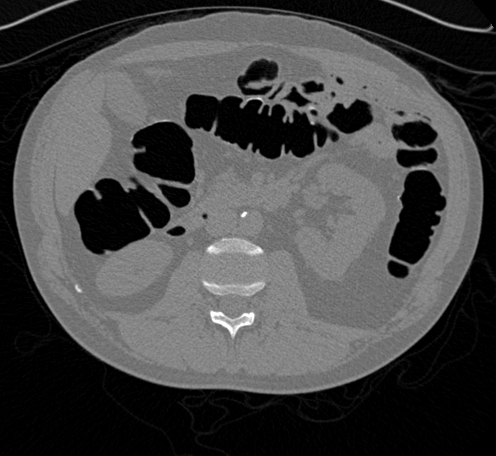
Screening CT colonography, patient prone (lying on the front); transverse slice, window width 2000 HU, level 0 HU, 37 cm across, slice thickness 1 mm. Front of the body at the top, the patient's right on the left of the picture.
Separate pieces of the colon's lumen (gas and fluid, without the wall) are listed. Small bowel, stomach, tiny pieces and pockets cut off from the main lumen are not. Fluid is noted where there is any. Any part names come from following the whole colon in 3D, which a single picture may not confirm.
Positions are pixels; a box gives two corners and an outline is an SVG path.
The slice lies about 6 cm above the top of the iliac crests. 6 separate pieces of colon lumen.
Hepatic flexure running into the ascending colon, on the patient's right, at outline M103 179L118 182L126 193L140 185L167 208L168 220L156 227L138 206L148 233L117 249L93 252L82 239L75 204L86 191L100 200L102 194L96 184Z: 3.9 cm wide. Transverse colon near the hepatic flexure, on the patient's right, at x1=132 y1=122 x2=194 y2=183: 3.4 cm wide. Hepatic flexure, on the patient's right, at outline M159 185H165L168 187L186 190L189 195V200L186 204L182 206H177L167 198Z: 1.3 cm wide. Transverse colon, across the midline, at outline M191 95L214 97L219 102L236 97L241 99L240 109L249 101L258 100L261 103L257 113L266 105L269 117L273 107L280 105L284 110L281 117L284 124L287 120L290 124L294 121V111L304 113L310 125L318 124L326 130V136L320 146L314 131L313 150L303 156H297L291 149L286 152L282 143L278 156L267 157L258 147L253 151L251 141L242 148L216 135V116L209 130L188 126L186 103Z: 2.7 cm wide, gas-filled; some tagged residue lies along the wall. Descending colon, on the patient's left, at x1=388 y1=261 x2=407 y2=276: 1.0 cm wide. Descending colon, on the patient's left, at outline M415 171L432 174L445 204L434 211L439 220L429 227L432 233L428 236L426 249L411 263L391 254L389 250L404 207L401 197L405 181Z: 2.8 cm wide.
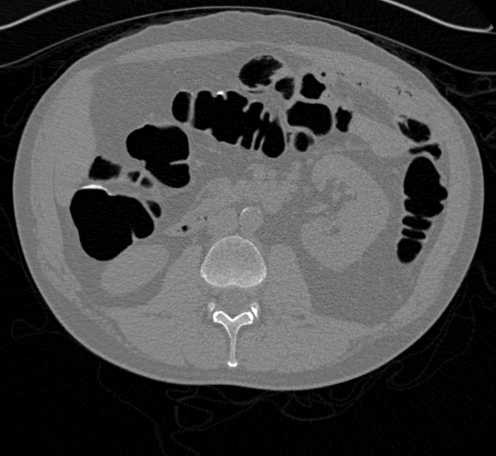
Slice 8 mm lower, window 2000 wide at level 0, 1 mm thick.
7 separate pieces of colon lumen.
Hepatic flexure running into the ascending colon, on the patient's right, at x1=70 y1=189 x2=153 y2=259: 4.1 cm wide, gas-filled; some tagged residue lies along the wall. Transverse colon near the hepatic flexure, on the patient's right, at x1=126 y1=125 x2=189 y2=187: 2.8 cm wide. Transverse colon, on the patient's right, at x1=172 y1=92 x2=188 y2=121: 1.2 cm wide. Transverse colon, near the midline, at outline M202 91L209 92L213 98L221 91L225 101L228 92H235L246 99L241 108L244 113L253 103H260L259 119L263 120L267 113L268 121H275L280 128L283 138L281 152L276 156L266 154L262 148L264 135L255 148L260 131L258 128L252 133L247 148L241 144L244 138L242 134L231 143L218 140L211 127H196L195 103Z: 2.6 cm wide, a trace of fluid. Transverse colon, on the patient's left, at x1=296 y1=133 x2=308 y2=150: 0.8 cm wide. Descending colon, on the patient's left, at outline M404 229L421 232L424 235V237L413 239L420 244V248L414 254V257L408 261L401 260L398 255V245L401 240L410 238L409 236L402 233Z: 1.4 cm wide. Descending colon, on the patient's left, at x1=403 y1=157 x2=446 y2=229: 2.5 cm wide.
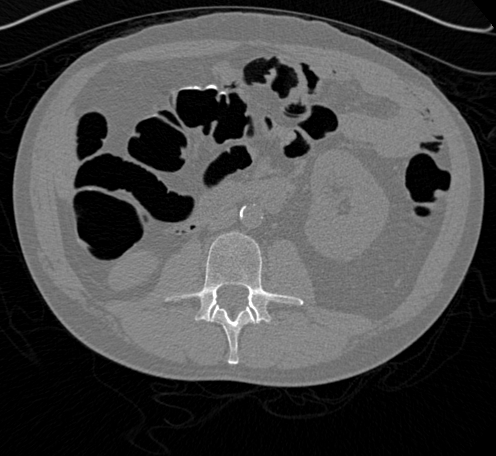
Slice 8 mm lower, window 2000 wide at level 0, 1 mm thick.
6 separate pieces of colon lumen.
Ascending colon near the hepatic flexure, on the patient's right, at x1=74 y1=191 x2=142 y2=259: 4.1 cm wide. Transverse colon, on the patient's right, at x1=128 y1=118 x2=186 y2=171: 3.1 cm wide. Transverse colon, on the patient's right, at x1=160 y1=111 x2=179 y2=125: 0.4 cm wide. Transverse colon, near the midline, at outline M210 84L225 92L224 101L228 106L229 94L233 93L245 104L243 115L249 117V122L243 126L241 136L217 142L214 137L217 119L209 123L208 133L205 134L202 124L188 126L179 116L177 98L182 88Z: 3.0 cm wide, 5% of it is fluid, contrast-tagged, about 620 HU, fluid at x1=186 y1=84 x2=225 y2=95. Descending colon, on the patient's left, at x1=406 y1=154 x2=449 y2=201: 2.5 cm wide. Descending colon, on the patient's left, at x1=415 y1=207 x2=428 y2=215: 0.6 cm wide.